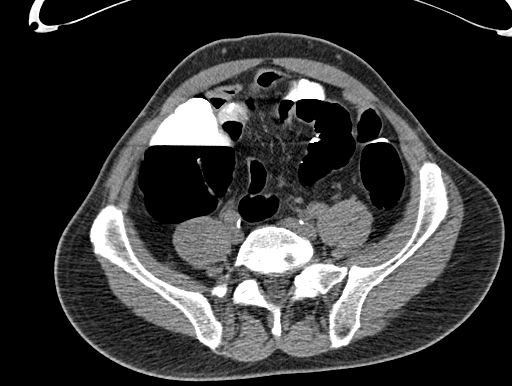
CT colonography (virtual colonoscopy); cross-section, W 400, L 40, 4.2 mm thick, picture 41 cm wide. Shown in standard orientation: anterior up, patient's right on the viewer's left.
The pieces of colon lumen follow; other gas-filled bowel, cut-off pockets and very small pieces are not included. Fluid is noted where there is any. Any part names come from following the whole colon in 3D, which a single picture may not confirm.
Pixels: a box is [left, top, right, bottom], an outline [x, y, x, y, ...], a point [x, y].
Patient prone: fluid settles along the anterior wall.
Level: about 4 cm below the top of the iliac crests. Colon lumen: 4 pieces.
| Part | Side | Place | Width | Content |
| --- | --- | --- | --- | --- |
| cecum near the ascending colon | on the patient's right | [141, 100, 232, 222] | 4.6 cm | about 30% fluid, tagged bright, near 780 HU, up to 38 mm deep, fluid at [149, 100, 230, 147] |
| sigmoid colon | near the midline | [282, 89, 294, 115] | 0.8 cm | about 50% fluid, tagged bright, near 490 HU, up to 10 mm deep, fluid at [284, 89, 294, 101] |
| sigmoid colon | on the patient's left | outline [300, 80, 318, 85, 331, 105, 335, 104, 347, 113, 349, 134, 354, 145, 343, 165, 331, 167, 309, 181, 302, 179, 302, 165, 310, 153, 310, 144, 322, 140, 322, 132, 316, 130, 315, 117, 306, 120, 297, 113, 297, 84] | 2.6 cm | fluid fills about 15%, tagged (530 HU), up to 20 mm deep, fluid at [297, 80, 330, 104] |
| sigmoid-descending junction | on the patient's left | [362, 143, 402, 206] | 3.0 cm | gas-filled; some tagged residue lies along the wall |